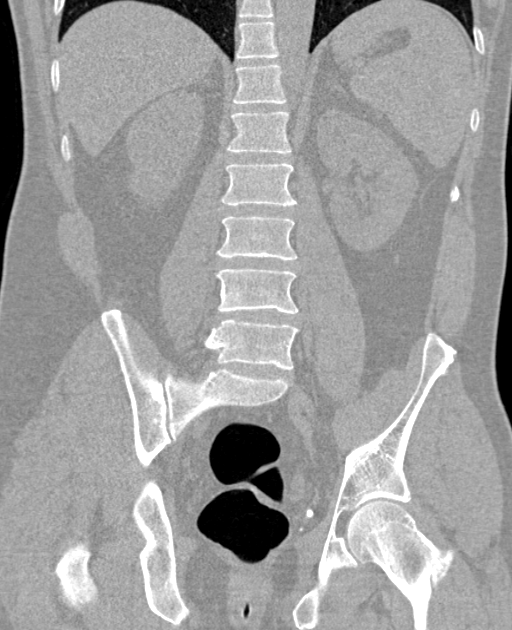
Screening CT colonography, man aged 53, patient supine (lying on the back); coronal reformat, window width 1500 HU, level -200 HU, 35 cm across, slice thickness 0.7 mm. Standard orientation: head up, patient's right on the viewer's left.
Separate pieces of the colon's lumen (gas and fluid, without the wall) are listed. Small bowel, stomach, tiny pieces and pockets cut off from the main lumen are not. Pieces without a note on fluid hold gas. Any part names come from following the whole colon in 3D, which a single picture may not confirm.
Boxes give (left top right bottom), outlines (x y x y ...) and points (x y), in pixels.
The open lumen of the colon shows in 2 places.
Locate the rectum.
Near the midline, (198 490 287 561), 3.8 cm wide; rectum near the sigmoid colon, near the midline, (210 425 282 499), 3.5 cm wide.